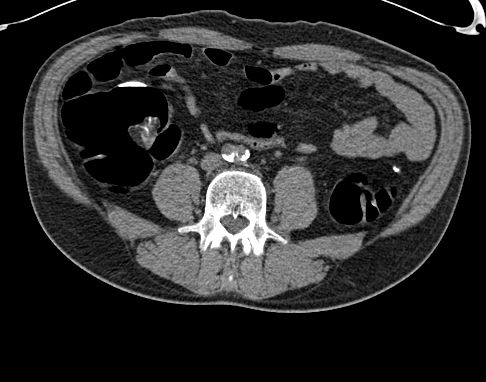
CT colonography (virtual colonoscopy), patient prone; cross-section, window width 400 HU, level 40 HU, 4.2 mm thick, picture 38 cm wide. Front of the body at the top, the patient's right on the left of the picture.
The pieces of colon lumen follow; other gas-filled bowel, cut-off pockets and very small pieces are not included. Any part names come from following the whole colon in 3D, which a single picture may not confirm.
Positions are pixels; a box gives two corners and an outline is an SVG path.
Height: at the iliac crests. The open lumen of the colon shows in 4 places.
Cecum near the ascending colon, on the patient's right, at outline M126 83L143 84L157 91L166 106L163 124L158 114L148 112L136 117L124 130V144L151 163L145 176L134 183L107 181L94 175L89 163L117 156L107 152L86 155L93 153L96 146L77 142L73 125L65 124L63 119V108L69 102L108 94Z: 4.0 cm wide, under 5% fluid, contrast-tagged, about 510 HU, up to 4 mm deep, fluid at x1=120 y1=83 x2=145 y2=87. Descending colon near the sigmoid colon, on the patient's left, at x1=331 y1=184 x2=360 y2=222: 2.2 cm wide, no fluid. Descending colon, on the patient's left, at x1=367 y1=205 x2=376 y2=218: 0.6 cm wide, gas only. Descending colon, on the patient's left, at x1=377 y1=194 x2=388 y2=207: 0.8 cm wide, gas only.
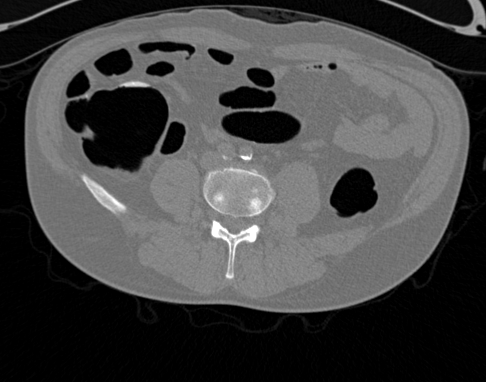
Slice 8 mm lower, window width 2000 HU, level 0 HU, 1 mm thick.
The open lumen of the colon shows in 3 places.
Cecum, on the patient's right, at x1=65 y1=82 x2=167 y2=170: 5.3 cm wide, under 5% fluid, contrast-tagged, about 590 HU, up to 5 mm deep, fluid at x1=121 y1=82 x2=147 y2=87. Sigmoid colon, near the midline, at x1=222 y1=111 x2=299 y2=142: 2.5 cm wide, gas only. Descending colon near the sigmoid colon, on the patient's left, at x1=330 y1=169 x2=376 y2=216: 3.0 cm wide, gas only.
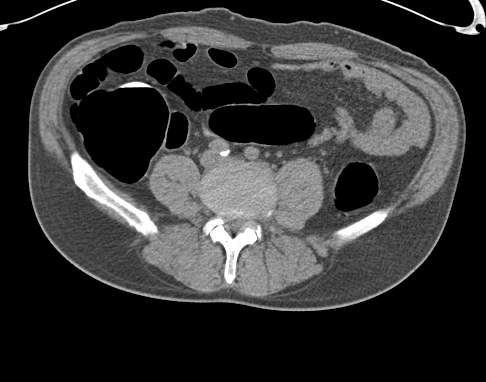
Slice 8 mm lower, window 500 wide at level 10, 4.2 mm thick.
3 separate pieces of colon lumen.
Cecum, on the patient's right, at x1=80 y1=83 x2=167 y2=181: 5.7 cm wide, a little fluid, tagged bright, near 650 HU, up to 5 mm deep, fluid at x1=122 y1=83 x2=147 y2=88. Sigmoid colon, near the midline, at x1=211 y1=106 x2=312 y2=143: 2.9 cm wide, gas only. Sigmoid-descending junction, on the patient's left, at x1=336 y1=164 x2=376 y2=208: 2.6 cm wide, gas only.